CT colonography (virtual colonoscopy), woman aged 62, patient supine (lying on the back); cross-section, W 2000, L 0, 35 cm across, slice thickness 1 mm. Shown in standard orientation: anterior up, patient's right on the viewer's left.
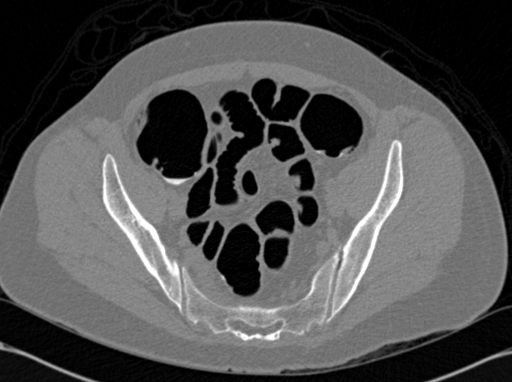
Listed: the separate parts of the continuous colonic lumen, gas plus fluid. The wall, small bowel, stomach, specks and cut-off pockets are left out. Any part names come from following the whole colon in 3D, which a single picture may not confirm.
Positions are pixels; a box gives two corners and an outline is an SVG path.
Height: about 8 cm below the iliac crests. 6 separate pieces of colon lumen.
Cecum, on the patient's right, at x1=137 y1=90 x2=206 y2=184: 4.0 cm wide, a little fluid, tagged bright, near 680 HU, up to 6 mm deep, fluid at x1=164 y1=176 x2=188 y2=184. Cecum, on the patient's right, at x1=208 y1=142 x2=215 y2=161: 0.5 cm wide, filled with gas. Sigmoid colon, near the midline, at x1=217 y1=224 x2=259 y2=295: 2.5 cm wide, gas only. Sigmoid colon, near the midline, at x1=256 y1=201 x2=293 y2=233: 1.8 cm wide, gas-filled, no fluid. Sigmoid colon, near the midline, at x1=264 y1=238 x2=287 y2=267: 1.5 cm wide, gas only. Sigmoid colon, on the patient's left, at x1=301 y1=94 x2=361 y2=156: 3.5 cm wide, filled with gas.